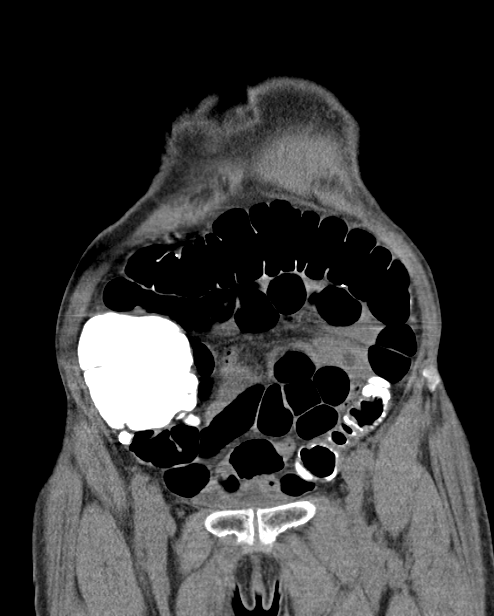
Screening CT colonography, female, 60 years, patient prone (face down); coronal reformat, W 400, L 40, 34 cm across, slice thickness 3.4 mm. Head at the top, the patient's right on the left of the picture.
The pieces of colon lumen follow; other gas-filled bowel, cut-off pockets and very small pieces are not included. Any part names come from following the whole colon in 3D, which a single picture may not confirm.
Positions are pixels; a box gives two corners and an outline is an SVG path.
The open lumen of the colon shows in 5 places.
| Part | Side | Place | Width | Content |
| --- | --- | --- | --- | --- |
| cecum | on the patient's right | x1=79 y1=314 x2=194 y2=430 | 6.8 cm | filled with fluid, tagged bright, near 840 HU |
| transverse colon | across the midline | outline M276 201L300 219L304 213L316 215L317 230L324 220L341 221L343 244L352 231H361L374 240L368 255L385 249L384 270L398 262L406 275L404 321L379 319L367 299L329 278L330 265L319 278L306 273L307 259L298 270L295 254L292 268L270 274L261 257L258 277L238 280L234 268L230 285L217 280L197 295L158 291L127 272L134 256L150 248H162L152 258L160 265L168 254L180 260L198 239L207 246L206 235L222 242L214 224L231 211L244 212L257 235L250 211L258 205L269 211Z | 3.2 cm | gas, with bright residue at its wall |
| sigmoid colon | on the patient's left | x1=298 y1=446 x2=333 y2=476 | 1.8 cm | about 20% fluid, tagged bright, near 600 HU, fluid at x1=298 y1=458 x2=317 y2=476 |
| sigmoid colon | on the patient's left | outline M363 402L368 404L379 405L381 408L380 414L369 422L359 421V419L351 411L354 410L362 413L364 411L362 404Z | 1.1 cm | gas, with bright residue at its wall |
| junction of the sigmoid and descending colon | on the patient's left | x1=363 y1=378 x2=388 y2=402 | 1.2 cm | filled with fluid, tagged (930 HU) |